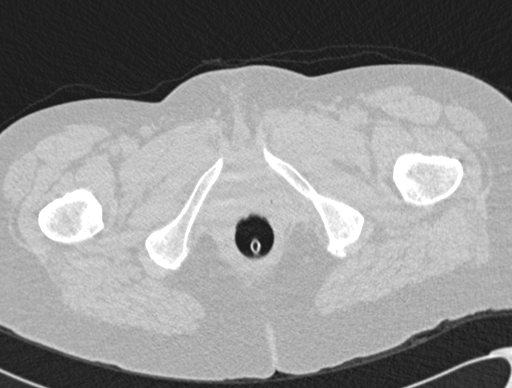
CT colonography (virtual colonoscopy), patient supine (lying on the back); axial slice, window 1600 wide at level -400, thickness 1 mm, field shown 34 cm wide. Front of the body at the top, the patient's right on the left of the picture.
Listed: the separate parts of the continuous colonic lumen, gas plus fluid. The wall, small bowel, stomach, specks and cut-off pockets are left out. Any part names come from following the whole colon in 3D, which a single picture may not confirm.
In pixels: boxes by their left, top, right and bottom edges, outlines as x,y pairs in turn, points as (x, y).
The slice lies about 19 cm below the top of the iliac crests. The open lumen of the colon shows in one place.
1. Rectum, near the midline: (l=236, t=217, r=272, b=255); 1.4 cm wide; filled with gas.